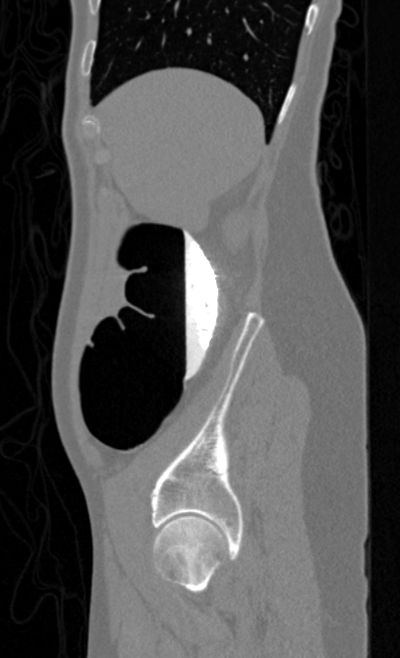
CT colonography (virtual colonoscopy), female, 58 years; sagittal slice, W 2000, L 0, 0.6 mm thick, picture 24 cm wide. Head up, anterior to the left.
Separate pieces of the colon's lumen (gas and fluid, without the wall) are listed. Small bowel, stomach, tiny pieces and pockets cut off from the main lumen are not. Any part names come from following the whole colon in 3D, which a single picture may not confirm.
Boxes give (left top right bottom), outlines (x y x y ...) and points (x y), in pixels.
The fluid lies against the back wall of the bowel, so the patient is supine.
The plane lies 9 cm right of the midline. The open lumen of the colon shows in one place.
1. Colonic loop: outline (143 223 189 229 188 233 215 269 220 296 206 355 193 375 181 378 181 392 175 405 143 442 116 448 102 442 87 426 81 404 80 370 85 349 94 347 92 336 102 320 113 318 124 331 126 327 119 317 124 307 149 319 156 317 132 304 126 296 128 278 134 273 145 273 147 265 129 270 118 260 127 232); 6.0 cm wide; 20% of it is fluid, tagged (1770 HU), up to 24 mm deep, fluid at (181 229 220 379).